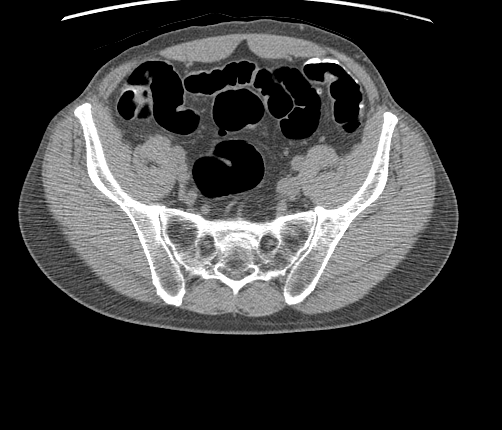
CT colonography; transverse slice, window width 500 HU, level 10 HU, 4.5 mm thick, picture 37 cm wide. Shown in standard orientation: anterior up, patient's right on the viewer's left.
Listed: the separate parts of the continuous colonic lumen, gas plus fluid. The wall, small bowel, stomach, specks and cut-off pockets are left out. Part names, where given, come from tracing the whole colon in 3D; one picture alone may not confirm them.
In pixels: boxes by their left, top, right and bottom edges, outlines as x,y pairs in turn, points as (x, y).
The fluid lies against the anterior wall of the bowel, so the patient is prone (lying on the front).
Level: about 7 cm below the top of the iliac crests. 3 separate pieces of colon lumen.
Sigmoid colon, near the midline, at (l=194, t=141, r=262, b=195): 2.4 cm wide, no fluid. Sigmoid colon, near the midline, at (l=214, t=90, r=261, b=129): 2.6 cm wide, filled with gas. Sigmoid colon, on the patient's left, at outline (313,58,336,60,337,65,357,86,359,100,357,102,357,112,354,116,342,121,336,119,335,104,339,99,333,96,331,86,340,80,342,75,336,74,330,68,322,72,320,79,308,75,305,71,306,62): 1.7 cm wide, 10% of it is fluid, tagged (820 HU), up to 5 mm deep, fluid at (l=306, t=58, r=337, b=64).